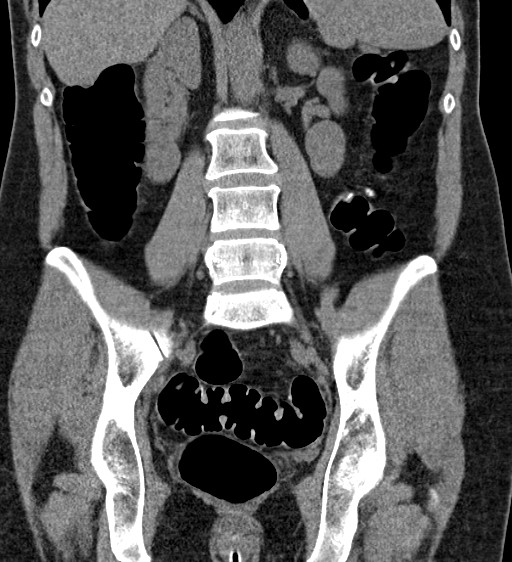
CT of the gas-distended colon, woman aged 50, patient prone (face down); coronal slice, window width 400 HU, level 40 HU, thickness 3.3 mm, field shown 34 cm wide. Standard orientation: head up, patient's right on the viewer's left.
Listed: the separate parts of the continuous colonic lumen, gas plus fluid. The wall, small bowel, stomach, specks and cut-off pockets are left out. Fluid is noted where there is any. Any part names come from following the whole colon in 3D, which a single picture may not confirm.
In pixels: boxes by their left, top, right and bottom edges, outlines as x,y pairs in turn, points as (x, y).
The open lumen of the colon shows in 9 places.
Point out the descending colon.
On the patient's left, outline (359,197,366,203,367,208,363,215,365,219,368,219,374,213,385,212,392,220,391,228,385,232,381,240,363,248,355,246,352,242,352,236,358,231,356,225,345,230,335,225,332,220,332,214,339,204,351,206), 1.6 cm wide; on the patient's left, outline (364,56,377,56,381,60,385,61,392,71,395,71,389,74,388,76,379,79,378,81,376,81,376,79,381,71,380,67,373,68,365,77,358,77,355,73,355,64,360,58), 1.1 cm wide; on the patient's left, (l=375, t=72, r=428, b=150), 3.0 cm wide; descending colon near the sigmoid colon, on the patient's left, (l=387, t=232, r=401, b=247), 0.8 cm wide.
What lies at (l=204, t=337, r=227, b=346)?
Sigmoid colon, 0.5 cm wide.
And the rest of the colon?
Right colic (hepatic) flexure running into the ascending colon, on the patient's right, (l=64, t=66, r=143, b=237), 4.2 cm wide.
Sigmoid colon, across the midline, outline (179,375,169,388,182,392,192,378,197,383,191,391,206,406,208,389,222,390,221,405,232,402,234,386,244,387,245,397,254,390,253,409,272,400,275,422,283,419,287,405,297,420,305,419,294,403,293,384,308,378,324,410,320,431,301,445,284,438,260,443,254,426,240,437,238,423,227,427,229,416,220,413,217,430,201,422,199,431,187,432,178,427,182,415,168,421,159,408,164,390), 1.7 cm wide.
Rectum, near the midline, (l=180, t=438, r=274, b=500), 3.6 cm wide.
Sigmoid colon, near the midline, (l=197, t=349, r=240, b=382), 2.1 cm wide.